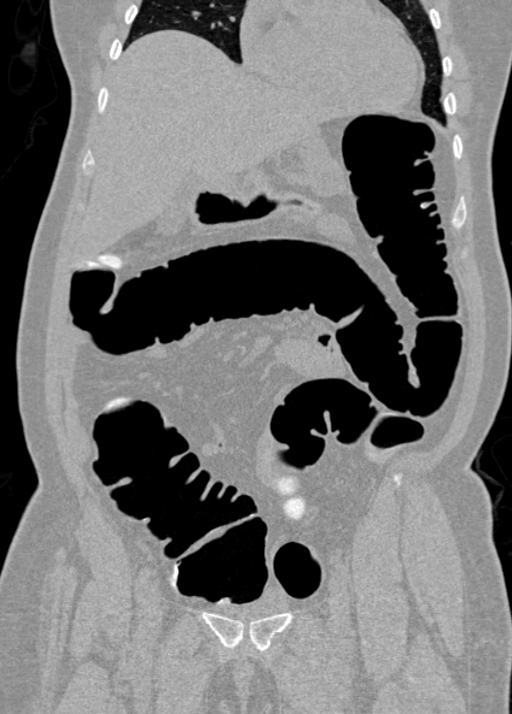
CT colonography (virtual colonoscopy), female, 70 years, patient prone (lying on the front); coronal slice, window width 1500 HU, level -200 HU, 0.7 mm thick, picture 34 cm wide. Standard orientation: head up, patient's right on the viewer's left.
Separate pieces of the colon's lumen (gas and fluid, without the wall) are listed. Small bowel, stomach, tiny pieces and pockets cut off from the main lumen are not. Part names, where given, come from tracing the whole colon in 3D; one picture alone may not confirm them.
In pixels: boxes by their left, top, right and bottom edges, outlines as x,y pairs in turn, points as (x, y).
Colon lumen: 9 pieces.
| Part | Side | Place | Width | Content |
| --- | --- | --- | --- | --- |
| transverse colon | across the midline | outline (270,240,315,243,354,261,401,326,397,353,405,356,406,379,415,389,421,385,411,357,418,325,458,324,459,354,441,404,423,416,394,410,356,375,336,334,359,316,363,304,338,320,317,312,313,302,274,313,210,316,191,322,179,339,161,342,156,335,150,345,123,353,100,348,90,331,73,322,75,272,113,273,111,292,98,309,103,315,114,307,123,284,144,271,167,269,169,261,199,250) | 4.8 cm | no fluid |
| transverse colon near the hepatic flexure | on the patient's right | (l=84, t=254, r=121, b=268) | 0.8 cm | filled with fluid, tagged bright, near 430 HU |
| stretch from the ascending colon to the cecum | on the patient's right | outline (137,401,157,409,163,428,174,427,188,445,185,451,171,456,167,467,175,466,192,453,198,466,184,483,191,483,202,471,208,474,198,498,201,502,216,483,221,483,216,495,219,500,232,486,235,491,229,501,248,496,255,511,215,526,180,554,167,555,165,548,172,538,155,535,148,525,149,516,137,518,122,511,111,495,133,479,123,476,105,484,94,469,94,462,99,459,94,438,99,415,120,411) | 4.5 cm | gas only |
| cecum | near the midline | (l=177, t=518, r=267, b=602) | 4.1 cm | gas-filled; some tagged residue lies along the wall |
| sigmoid colon | on the patient's left | outline (318,379,345,380,369,397,368,407,373,407,375,413,355,440,342,442,337,437,340,430,332,430,326,408,322,412,325,434,315,428,309,430,312,436,323,439,322,451,313,463,300,467,284,459,283,453,290,445,277,440,271,421,276,408,285,405,292,390) | 2.6 cm | no fluid |
| sigmoid colon | near the midline | (l=274, t=542, r=320, b=597) | 2.6 cm | gas-filled, no fluid |
| sigmoid colon | near the midline | (l=285, t=500, r=304, b=517) | 1.0 cm | filled with fluid, tagged bright, near 450 HU |
| transverse colon near the splenic flexure | on the patient's left | outline (362,116,421,123,432,132,431,150,424,150,422,154,426,157,416,158,412,163,418,166,429,161,433,172,431,187,415,188,411,193,416,196,430,191,433,195,432,200,423,200,418,205,421,210,435,205,435,210,427,215,439,217,435,227,442,229,443,237,435,243,444,244,443,272,451,278,456,294,455,313,419,317,419,308,402,293,398,275,381,257,378,246,384,236,371,236,360,218,359,196,352,187,352,171,345,164,342,144,347,126) | 4.6 cm | gas-filled, no fluid |
| sigmoid-descending junction | on the patient's left | (l=371, t=417, r=422, b=447) | 1.8 cm | gas-filled, no fluid |